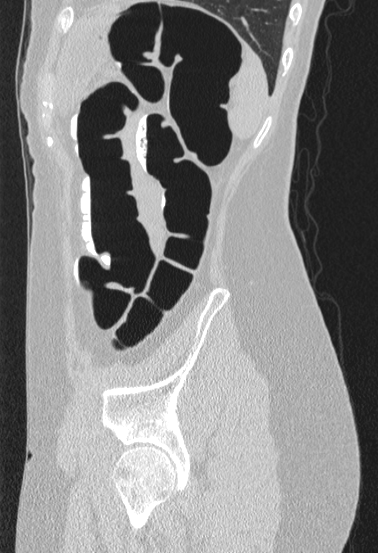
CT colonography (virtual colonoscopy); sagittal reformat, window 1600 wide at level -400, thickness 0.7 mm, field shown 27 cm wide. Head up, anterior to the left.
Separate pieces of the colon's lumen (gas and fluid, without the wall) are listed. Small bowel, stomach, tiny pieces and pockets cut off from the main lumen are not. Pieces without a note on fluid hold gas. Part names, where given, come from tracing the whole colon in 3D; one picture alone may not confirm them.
Positions are pixels; a box gives two corners and an outline is an SVG path.
Position: prone (lying on the front), as the fluid layers on the front side.
The plane lies 8 cm left of the midline. The open lumen of the colon shows in 4 places.
Transverse colon at outline M115 82L126 86L137 105L123 104V125L101 138L120 141L119 158L128 163L131 184L125 192L135 201V219L154 261L136 293L114 280L103 284L129 299L119 318L102 328L94 292L86 280L76 279L74 264L88 257L109 271L102 256L111 254H92L82 235V183L89 174L75 151L79 142L71 121L83 101Z: 3.6 cm wide, 10% of it is fluid, contrast-tagged, about 840 HU, fluid at x1=71 y1=115 x2=78 y2=138, x1=81 y1=175 x2=97 y2=254, x1=102 y1=255 x2=111 y2=265 and x1=74 y1=258 x2=79 y2=280. Descending colon running into the splenic flexure at outline M149 2L156 3L161 15V5L198 10L225 25L240 44L239 66L227 82L228 98L218 105L226 112L231 139L226 155L216 164L204 163L187 147L171 113L173 72L183 58L177 52L170 65L161 62L163 19L160 18L155 31L152 50L141 53L150 60L138 64L159 71L163 81L159 99L144 98L123 72L121 61L112 54L109 34L113 24L128 14L130 7Z: 4.0 cm wide. Descending colon near the sigmoid colon at outline M161 261L191 274V280L171 307L159 309L162 315L153 329L137 343L136 341L132 345L122 344L116 331L127 321L135 299L141 297L154 304L147 292Z: 2.4 cm wide. Descending colon at outline M154 114L163 118L159 124L162 129L169 126L175 133L183 151L172 161L177 164L189 160L206 174L209 182L207 225L194 269L164 254L170 237L190 236L167 228V189L143 169L137 156L139 122L143 116Z: 3.1 cm wide, about 10% fluid, tagged bright, near 700 HU, up to 9 mm deep, fluid at x1=136 y1=115 x2=148 y2=167.